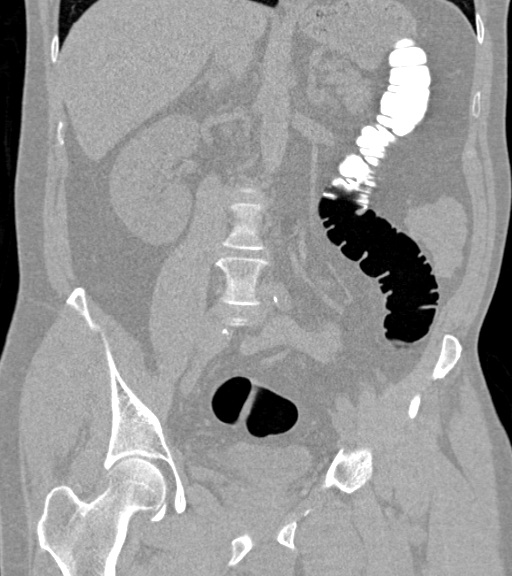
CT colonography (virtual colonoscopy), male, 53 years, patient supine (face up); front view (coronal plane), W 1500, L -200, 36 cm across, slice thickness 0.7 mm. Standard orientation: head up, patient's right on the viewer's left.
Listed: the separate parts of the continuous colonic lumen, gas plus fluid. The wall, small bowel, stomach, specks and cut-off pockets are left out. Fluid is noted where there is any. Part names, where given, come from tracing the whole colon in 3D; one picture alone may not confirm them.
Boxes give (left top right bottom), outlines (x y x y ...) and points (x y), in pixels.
3 separate pieces of colon lumen.
1. Sigmoid colon, near the midline: (212 377 250 422); 2.0 cm wide.
2. Sigmoid colon, near the midline: (247 389 297 436); 2.6 cm wide.
3. Descending colon near the sigmoid colon, on the patient's left: outline (402 38 424 53 426 108 407 134 384 147 383 166 368 167 375 184 364 193 366 206 353 213 372 210 412 240 416 257 424 256 422 263 430 267 436 288 428 292 437 293 436 304 417 308 434 312 425 334 411 342 386 336 393 290 383 292 379 281 390 271 365 273 360 263 369 253 347 257 341 250 347 241 332 242 327 232 335 224 325 227 329 217 319 211 322 198 334 199 324 194 334 179 352 178 340 173 341 162 349 154 364 155 357 139 365 126 378 123 394 67 390 54); 3.0 cm wide; fluid fills about 45%, contrast-tagged, about 1040 HU, fluid at outline (402 38 411 39 424 53 422 65 429 76 426 108 407 134 396 135 384 147 385 157 379 159 383 166 368 167 373 171 371 181 375 184 368 187 370 192 364 193 366 206 355 211 358 206 345 196 334 199 324 193 334 179 352 178 342 175 339 169 347 155 363 157 357 139 365 126 378 123 381 100 391 84 394 67 390 54).